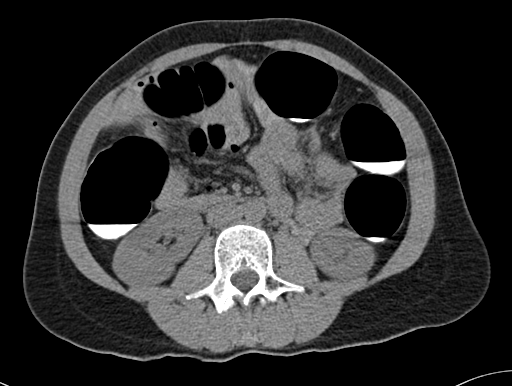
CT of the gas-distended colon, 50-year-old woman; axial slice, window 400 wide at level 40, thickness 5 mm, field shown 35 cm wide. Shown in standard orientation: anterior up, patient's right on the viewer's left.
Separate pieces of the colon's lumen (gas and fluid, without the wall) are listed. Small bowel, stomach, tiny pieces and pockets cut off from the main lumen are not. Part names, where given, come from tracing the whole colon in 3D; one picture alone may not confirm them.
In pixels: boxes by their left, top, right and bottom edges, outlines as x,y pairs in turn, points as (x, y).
Position: supine, as the fluid layers on the back side.
The slice lies about 5 cm above the iliac crests. The open lumen of the colon shows in 8 places.
1. Ascending colon near the hepatic flexure, on the patient's right: (l=82, t=138, r=165, b=238); 4.4 cm wide; about 10% fluid, tagged bright, near 450 HU, up to 11 mm deep, fluid at (l=89, t=222, r=138, b=238).
2. Cecum, on the patient's right: (l=149, t=69, r=201, b=110); 2.0 cm wide; no fluid.
3. Cecum, on the patient's right: (l=196, t=132, r=204, b=146); 0.6 cm wide; gas-filled, no fluid.
4. Cecum, near the midline: (l=197, t=65, r=219, b=99); 1.2 cm wide; no fluid.
5. Cecum, near the midline: (l=211, t=128, r=221, b=142); 0.8 cm wide; no fluid.
6. Transverse colon, on the patient's left: (l=262, t=52, r=335, b=121); 4.3 cm wide; under 5% fluid, tagged (600 HU), up to 3 mm deep, fluid at (l=289, t=117, r=306, b=121).
7. Transverse colon, on the patient's left: (l=343, t=106, r=404, b=173); 3.4 cm wide; fluid fills about 20%, contrast-tagged, about 420 HU, up to 11 mm deep, fluid at (l=353, t=158, r=404, b=173).
8. Descending colon, on the patient's left: (l=346, t=176, r=404, b=241); 3.9 cm wide; a little fluid, contrast-tagged, about 400 HU, up to 4 mm deep, fluid at (l=366, t=236, r=385, b=241).
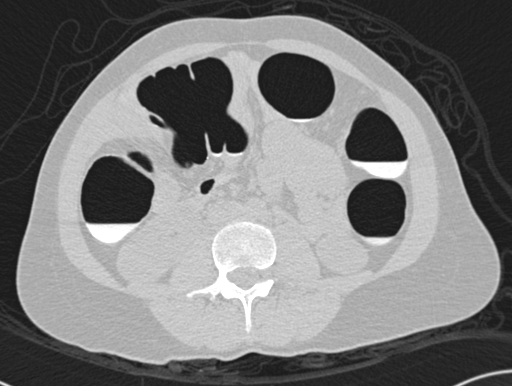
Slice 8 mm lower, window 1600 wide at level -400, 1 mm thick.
The open lumen of the colon shows in 6 places.
1. Ascending colon, on the patient's right: (l=81, t=157, r=153, b=243); 4.5 cm wide; fluid fills about 15%, tagged (480 HU), up to 16 mm deep, fluid at (l=86, t=221, r=138, b=243).
2. Hepatic flexure running into the ascending colon, on the patient's right: (l=129, t=153, r=151, b=170); 0.6 cm wide; gas only.
3. Cecum, on the patient's right: outline (207,58,222,62,230,74,231,94,225,113,241,127,246,144,238,157,216,156,205,131,205,159,201,163,186,161,183,166,173,154,177,132,140,102,137,91,147,77,154,78,160,70,174,70,179,65,187,67,193,81,192,63); 3.7 cm wide; under 5% fluid, contrast-tagged, about 200 HU, up to 5 mm deep, fluid at (l=214, t=151, r=241, b=158).
4. Transverse colon, on the patient's left: (l=258, t=53, r=333, b=122); 4.2 cm wide; a little fluid, tagged bright, near 380 HU, up to 3 mm deep, fluid at (l=293, t=118, r=309, b=122).
5. Transverse colon, on the patient's left: (l=346, t=108, r=407, b=178); 3.6 cm wide; 25% of it is fluid, tagged (440 HU), up to 14 mm deep, fluid at (l=351, t=158, r=407, b=178).
6. Descending colon, on the patient's left: (l=348, t=179, r=405, b=244); 3.8 cm wide; 5% of it is fluid, contrast-tagged, about 260 HU, up to 7 mm deep, fluid at (l=363, t=235, r=391, b=244).
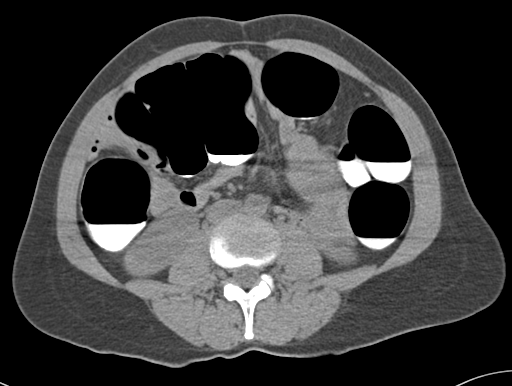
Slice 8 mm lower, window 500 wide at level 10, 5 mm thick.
6 separate pieces of colon lumen.
1. Ascending colon, on the patient's right: (l=82, t=160, r=148, b=249); 4.4 cm wide; about 25% fluid, contrast-tagged, about 550 HU, up to 21 mm deep, fluid at (l=89, t=219, r=145, b=249).
2. Cecum near the ascending colon, on the patient's right: (l=118, t=54, r=256, b=173); 5.0 cm wide; a little fluid, tagged (1040 HU), up to 9 mm deep, fluid at (l=209, t=152, r=252, b=164).
3. Transverse colon, on the patient's left: (l=263, t=53, r=337, b=116); 3.8 cm wide; no fluid.
4. Transverse colon, on the patient's left: (l=339, t=149, r=355, b=184); 1.1 cm wide; fluid fills about 75%, tagged bright, near 540 HU, up to 18 mm deep, fluid at (l=339, t=158, r=355, b=184).
5. Transverse colon, on the patient's left: (l=349, t=106, r=410, b=182); 3.1 cm wide; fluid fills about 30%, tagged bright, near 450 HU, up to 16 mm deep, fluid at (l=361, t=159, r=410, b=182).
6. Descending colon, on the patient's left: (l=350, t=182, r=407, b=249); 3.8 cm wide; about 15% fluid, tagged (300 HU), up to 10 mm deep, fluid at (l=356, t=235, r=395, b=249).